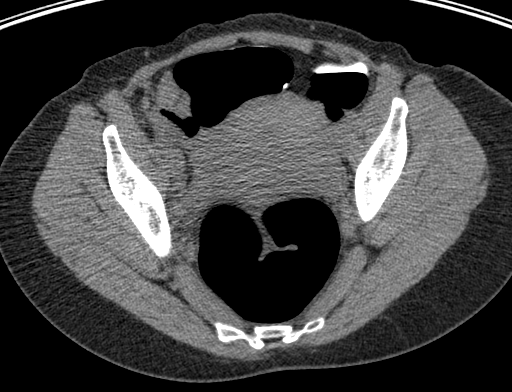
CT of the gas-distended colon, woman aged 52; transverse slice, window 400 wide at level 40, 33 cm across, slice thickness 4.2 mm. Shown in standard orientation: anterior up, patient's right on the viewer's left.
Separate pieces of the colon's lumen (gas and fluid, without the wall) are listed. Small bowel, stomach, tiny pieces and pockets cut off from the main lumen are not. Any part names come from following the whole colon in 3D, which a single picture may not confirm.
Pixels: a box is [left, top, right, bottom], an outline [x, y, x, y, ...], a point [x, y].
Position: prone (face down), as the fluid layers on the anterior side.
The slice lies about 8 cm below the iliac crests. The open lumen of the colon shows in 3 places.
Transverse colon, near the midline, at outline [240, 49, 279, 52, 291, 65, 290, 78, 277, 90, 244, 98, 213, 123, 200, 121, 194, 112, 192, 92, 176, 77, 177, 67, 194, 58]: 3.6 cm wide, gas only. Stretch from the rectum to the sigmoid colon, across the midline, at [201, 201, 337, 320]: 3.8 cm wide, filled with gas. Sigmoid colon, on the patient's left, at [316, 64, 365, 114]: 2.4 cm wide, about 20% fluid, tagged bright, near 660 HU, up to 8 mm deep, fluid at [316, 64, 365, 75].